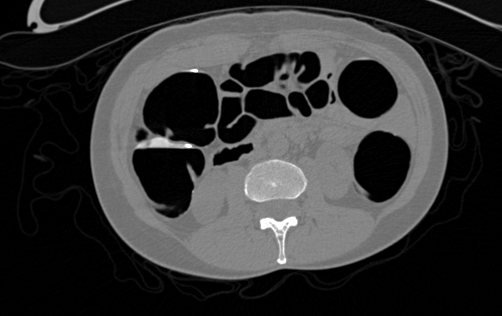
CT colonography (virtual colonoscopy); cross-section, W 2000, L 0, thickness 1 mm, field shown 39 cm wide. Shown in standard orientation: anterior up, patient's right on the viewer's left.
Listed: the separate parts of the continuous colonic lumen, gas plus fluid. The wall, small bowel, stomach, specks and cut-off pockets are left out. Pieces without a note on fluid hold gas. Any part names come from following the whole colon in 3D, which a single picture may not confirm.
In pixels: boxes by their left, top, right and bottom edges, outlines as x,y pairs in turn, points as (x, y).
The fluid lies against the front wall of the bowel, so the patient is prone (face down).
Level: about 8 cm above the iliac crests. 3 separate pieces of colon lumen.
Transverse colon running into the ascending colon, on the patient's right, at outline (178,73,205,74,212,80,217,114,212,123,203,126,214,131,212,140,204,145,172,139,192,147,143,148,197,149,203,156,198,175,188,162,185,164,192,182,190,199,186,209,172,217,157,210,172,210,175,206,157,202,147,194,135,170,133,155,144,140,157,136,170,140,174,135,167,126,164,135,150,129,143,110,151,92): 4.6 cm wide, about 5% fluid, tagged (560 HU), up to 11 mm deep, fluid at (l=137, t=136, r=192, b=149). Transverse colon, on the patient's left, at (l=338, t=61, r=396, b=117): 4.2 cm wide. Descending colon, on the patient's left, at (l=354, t=131, r=409, b=201): 4.2 cm wide.